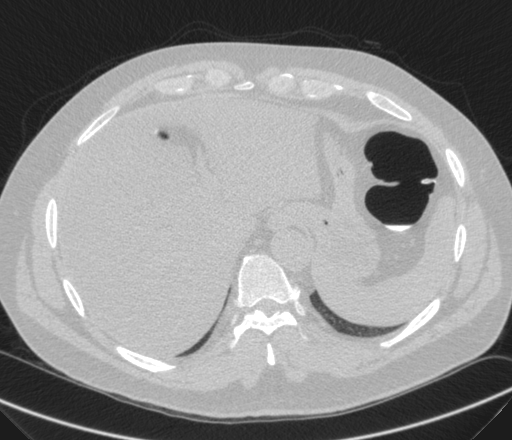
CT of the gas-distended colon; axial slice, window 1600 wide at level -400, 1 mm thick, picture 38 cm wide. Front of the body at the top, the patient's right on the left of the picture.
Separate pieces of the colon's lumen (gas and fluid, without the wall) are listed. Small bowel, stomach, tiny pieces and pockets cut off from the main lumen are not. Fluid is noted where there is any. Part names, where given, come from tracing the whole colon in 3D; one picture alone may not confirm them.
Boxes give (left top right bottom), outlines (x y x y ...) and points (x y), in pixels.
Patient supine (face up): fluid settles along the back wall.
Height: about 21 cm above the iliac crests. Colon lumen: one piece.
| Part | Side | Place | Width | Content |
| --- | --- | --- | --- | --- |
| splenic flexure | on the patient's left | (365 132 436 230) | 3.4 cm | fluid fills about 5%, tagged bright, near 390 HU, up to 7 mm deep, fluid at (384 222 411 230) |